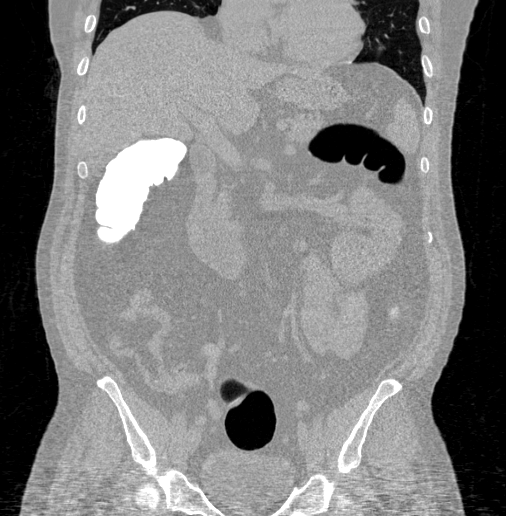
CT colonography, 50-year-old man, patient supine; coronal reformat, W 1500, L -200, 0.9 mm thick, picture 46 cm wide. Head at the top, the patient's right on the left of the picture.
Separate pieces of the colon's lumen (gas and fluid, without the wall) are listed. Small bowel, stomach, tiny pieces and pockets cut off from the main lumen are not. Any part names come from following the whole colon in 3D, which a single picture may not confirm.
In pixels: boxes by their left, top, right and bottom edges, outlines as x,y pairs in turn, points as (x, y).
The open lumen of the colon shows in 5 places.
1. Hepatic flexure running into the ascending colon, on the patient's right: outline (162,138,180,141,186,148,175,174,170,179,164,177,159,184,149,185,134,228,117,241,105,242,98,236,102,225,96,219,96,194,109,162,137,141); 4.3 cm wide; fluid-filled, almost no gas, tagged (1060 HU).
2. Sigmoid colon, near the midline: (l=223, t=384, r=240, b=397); 0.5 cm wide; gas only.
3. Upper rectum or lowest sigmoid colon, near the midline: (l=225, t=391, r=275, b=450); 4.2 cm wide; gas-filled, no fluid.
4. Splenic flexure running into the transverse colon, on the patient's left: outline (335,125,364,127,389,142,403,158,404,168,400,178,394,182,382,181,379,173,386,166,383,164,377,169,367,168,364,164,367,153,354,164,347,161,344,154,339,161,326,161,313,154,309,148,311,141,325,128); 3.0 cm wide; gas only.
5. Sigmoid colon near the descending colon, on the patient's left: (l=389, t=306, r=398, b=318); 0.8 cm wide; fluid-filled, almost no gas, near 160 HU.